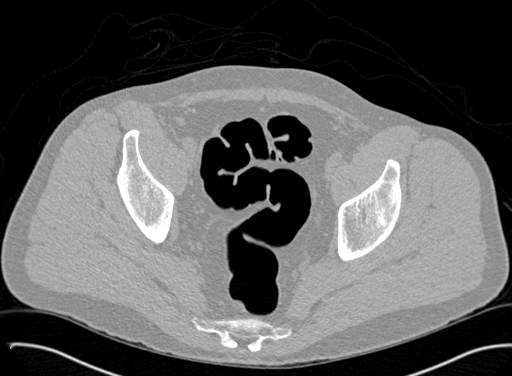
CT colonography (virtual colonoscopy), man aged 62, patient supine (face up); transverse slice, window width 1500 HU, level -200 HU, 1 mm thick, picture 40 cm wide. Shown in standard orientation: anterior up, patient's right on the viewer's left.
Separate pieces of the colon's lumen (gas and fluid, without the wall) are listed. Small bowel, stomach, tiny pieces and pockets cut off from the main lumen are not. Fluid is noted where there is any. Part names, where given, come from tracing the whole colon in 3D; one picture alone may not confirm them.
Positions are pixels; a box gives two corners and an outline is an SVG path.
Level: about 12 cm below the iliac crests. Colon lumen: 2 pieces.
1. Sigmoid colon near the rectum, near the midline: outline M248 118L260 126L268 156L256 157L246 141L248 162L235 171L221 167L216 174L233 176L231 184L235 186L238 176L253 167L269 173L290 170L305 182L310 201L304 222L285 244L272 245L241 233L246 242L269 250L276 259V304L263 314L251 312L230 293L234 273L229 265L228 236L265 208L277 212L281 203L271 202V185L266 183L262 200L241 208L220 206L207 192L201 175L206 142L218 138L229 148L222 129Z; 3.4 cm wide.
2. Sigmoid colon, on the patient's left: outline M277 116L294 117L308 130L310 135L307 141L310 143L311 148L307 155L303 157L294 155L293 160L289 161L283 157V152L277 148L275 142H286L289 140L290 135L286 132L273 136L268 128L269 121Z; 1.6 cm wide.